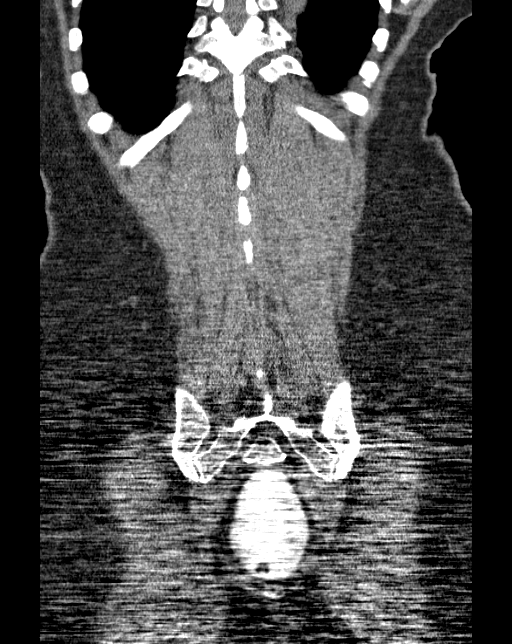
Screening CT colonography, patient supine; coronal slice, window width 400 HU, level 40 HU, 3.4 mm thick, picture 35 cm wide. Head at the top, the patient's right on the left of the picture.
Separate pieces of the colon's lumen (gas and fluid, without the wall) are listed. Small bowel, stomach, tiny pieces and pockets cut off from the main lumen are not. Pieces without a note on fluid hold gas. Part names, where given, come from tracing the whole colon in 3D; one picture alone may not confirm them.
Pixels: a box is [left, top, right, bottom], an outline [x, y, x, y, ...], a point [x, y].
Colon lumen: one piece.
1. Colon, near the midline: [226, 472, 311, 579]; 5.4 cm wide; fluid-filled, almost no gas, contrast-tagged, about 360 HU.